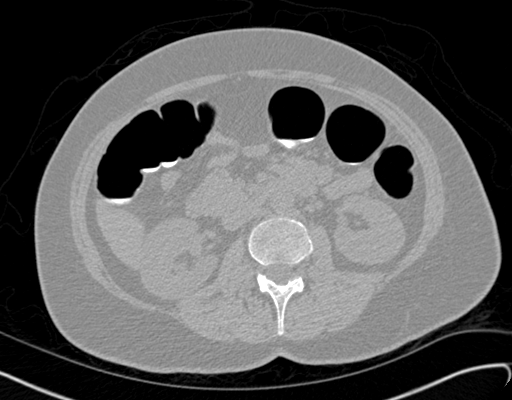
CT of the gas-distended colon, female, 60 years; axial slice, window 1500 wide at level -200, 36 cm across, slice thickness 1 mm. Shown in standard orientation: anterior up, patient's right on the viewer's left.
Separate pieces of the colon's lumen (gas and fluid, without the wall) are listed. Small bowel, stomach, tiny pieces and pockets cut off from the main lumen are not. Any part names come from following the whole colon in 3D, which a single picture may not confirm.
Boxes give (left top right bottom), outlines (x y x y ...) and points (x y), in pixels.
Position: supine, as the fluid layers on the back side.
The slice lies about 7 cm above the top of the iliac crests. 4 separate pieces of colon lumen.
| Part | Side | Place | Width | Content |
| --- | --- | --- | --- | --- |
| colonic loop | on the patient's right | outline (178 100 192 106 198 122 200 105 213 111 201 143 188 156 178 155 171 166 148 172 140 168 141 180 127 202 105 200 98 188 98 167 112 140 143 112 152 110 162 120 161 107) | 3.9 cm | 5% of it is fluid, contrast-tagged, about 930 HU, fluid at (142 159 177 172) and (105 196 131 203) |
| colonic loop | near the midline | (269 87 324 146) | 3.7 cm | fluid fills about 10%, contrast-tagged, about 690 HU, up to 7 mm deep, fluid at (278 137 312 146) |
| colonic loop | on the patient's left | (326 105 384 161) | 3.7 cm | gas only |
| colonic loop | on the patient's left | (374 146 412 197) | 2.4 cm | gas-filled, no fluid |